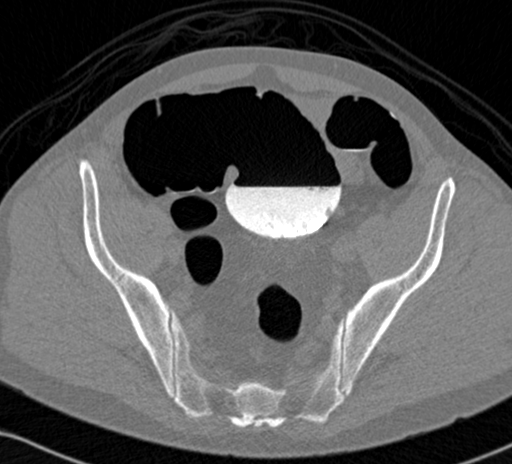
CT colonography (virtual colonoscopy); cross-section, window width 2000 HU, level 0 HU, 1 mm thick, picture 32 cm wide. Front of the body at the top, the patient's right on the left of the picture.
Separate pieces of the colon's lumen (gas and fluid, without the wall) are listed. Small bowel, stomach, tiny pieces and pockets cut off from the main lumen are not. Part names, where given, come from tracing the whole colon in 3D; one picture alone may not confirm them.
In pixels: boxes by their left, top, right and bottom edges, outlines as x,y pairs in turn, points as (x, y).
Position: supine, as the fluid layers on the back side.
Height: about 10 cm below the top of the iliac crests. Colon lumen: 5 pieces.
| Part | Side | Place | Width | Content |
| --- | --- | --- | --- | --- |
| loop of colon | across the midline | (l=124, t=87, r=339, b=237) | 6.2 cm | about 20% fluid, tagged (940 HU), up to 34 mm deep, fluid at (l=233, t=184, r=339, b=237) |
| loop of colon | on the patient's right | (l=171, t=196, r=216, b=229) | 2.0 cm | gas-filled, no fluid |
| loop of colon | on the patient's right | (l=186, t=237, r=221, b=283) | 2.2 cm | filled with gas |
| loop of colon | near the midline | (l=258, t=286, r=300, b=339) | 2.5 cm | gas-filled, no fluid |
| loop of colon | on the patient's left | outline (347,96,354,102,360,97,373,101,398,122,407,142,411,165,403,183,389,186,374,169,371,154,378,144,375,139,365,147,340,147,328,137,326,127,333,108,339,99) | 2.9 cm | gas, with bright residue at its wall |
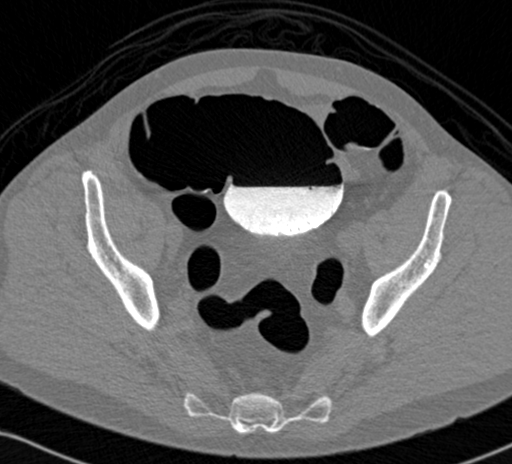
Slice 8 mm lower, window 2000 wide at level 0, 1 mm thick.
7 separate pieces of colon lumen.
| Part | Side | Place | Width | Content |
| --- | --- | --- | --- | --- |
| loop of colon | across the midline | (l=129, t=95, r=341, b=235) | 6.1 cm | about 25% fluid, tagged bright, near 920 HU, up to 33 mm deep, fluid at (l=232, t=183, r=341, b=235) |
| loop of colon | on the patient's right | (l=172, t=194, r=215, b=229) | 2.0 cm | gas only |
| loop of colon | on the patient's right | (l=188, t=247, r=219, b=289) | 1.9 cm | gas-filled, no fluid |
| loop of colon | across the midline | outline (265,281,277,282,297,301,298,314,307,329,307,340,302,348,294,351,282,349,264,337,259,324,272,315,269,308,244,317,238,325,223,328,209,325,201,316,198,306,202,300,214,296,225,304,241,303,252,289) | 2.4 cm | no fluid |
| loop of colon | on the patient's left | (l=312, t=259, r=342, b=302) | 1.5 cm | filled with gas |
| loop of colon | on the patient's left | (l=324, t=97, r=394, b=148) | 2.5 cm | no fluid |
| loop of colon | on the patient's left | (l=380, t=138, r=402, b=170) | 1.3 cm | gas-filled, no fluid |
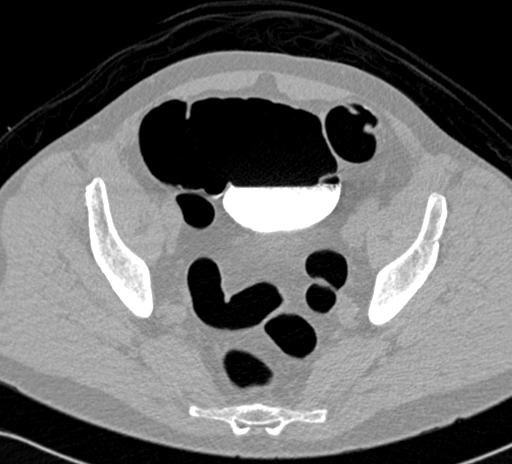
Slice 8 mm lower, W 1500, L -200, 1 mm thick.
The open lumen of the colon shows in 8 places.
| Part | Side | Place | Width | Content |
| --- | --- | --- | --- | --- |
| loop of colon | across the midline | (l=139, t=98, r=336, b=231) | 6.5 cm | 20% of it is fluid, tagged (900 HU), up to 31 mm deep, fluid at (l=228, t=183, r=320, b=231) |
| loop of colon | on the patient's right | (l=177, t=194, r=213, b=227) | 1.8 cm | gas-filled, no fluid |
| loop of colon | near the midline | outline (200,259,208,259,215,264,225,304,234,295,260,283,275,288,281,299,279,304,257,323,248,326,230,328,207,323,194,308,188,283,189,269) | 2.2 cm | gas only |
| loop of colon | near the midline | (l=225, t=351, r=269, b=386) | 1.9 cm | no fluid |
| loop of colon | near the midline | (l=265, t=315, r=315, b=356) | 2.3 cm | filled with gas |
| loop of colon | on the patient's left | (l=306, t=251, r=346, b=288) | 1.7 cm | no fluid |
| loop of colon | on the patient's left | (l=306, t=285, r=334, b=311) | 1.4 cm | gas-filled, no fluid |
| loop of colon | on the patient's left | (l=326, t=105, r=375, b=162) | 2.1 cm | gas-filled, no fluid |